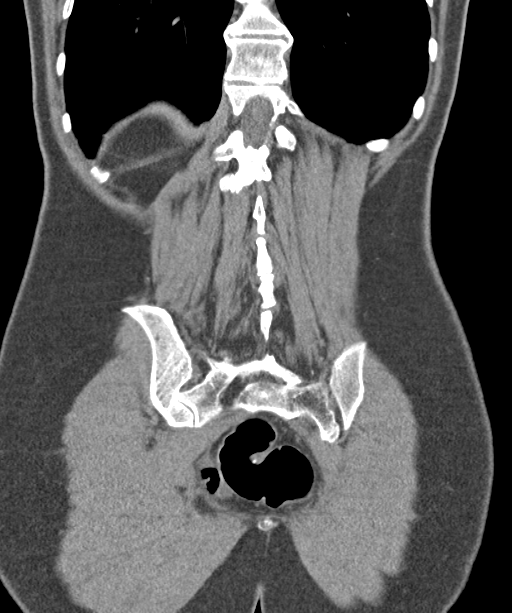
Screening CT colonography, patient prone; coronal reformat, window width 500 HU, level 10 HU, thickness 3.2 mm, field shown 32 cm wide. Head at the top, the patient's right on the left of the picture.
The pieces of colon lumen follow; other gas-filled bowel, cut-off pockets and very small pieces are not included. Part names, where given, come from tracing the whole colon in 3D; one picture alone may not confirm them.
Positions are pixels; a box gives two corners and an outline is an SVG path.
Colon lumen: one piece.
Sigmoid colon near the rectum, near the midline, at outline M251 421L268 426L273 436L263 449L251 451L243 460L258 466L284 446L295 450L306 461L311 473L306 491L299 496L287 497L274 506L268 503L266 494L259 498L247 497L227 481L221 452L228 437Z: 3.0 cm wide, gas-filled, no fluid.